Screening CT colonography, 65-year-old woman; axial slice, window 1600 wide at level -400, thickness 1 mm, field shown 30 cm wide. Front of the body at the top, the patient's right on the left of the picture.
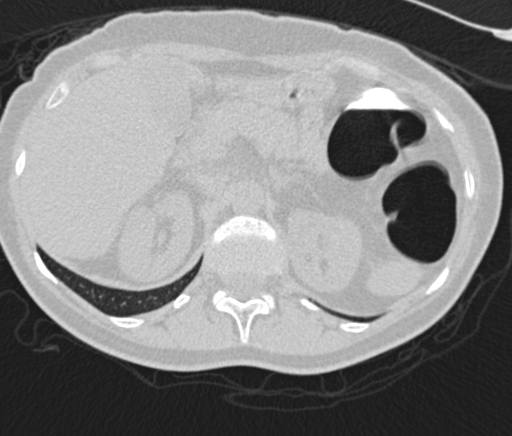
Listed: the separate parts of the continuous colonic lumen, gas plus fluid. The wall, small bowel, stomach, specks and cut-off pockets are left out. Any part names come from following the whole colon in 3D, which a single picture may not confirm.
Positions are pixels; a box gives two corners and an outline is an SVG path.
Patient prone (lying on the front): fluid settles along the anterior wall.
Level: about 12 cm above the iliac crests. 2 separate pieces of colon lumen.
| Part | Side | Place | Width | Content |
| --- | --- | --- | --- | --- |
| transverse colon | on the patient's left | outline M373 88L391 91L410 107V112L424 123V132L418 139L400 145L397 133L400 120L394 121L388 133L396 151L394 159L371 173L345 175L331 165L329 139L347 107Z | 3.5 cm | about 20% fluid, contrast-tagged, about 850 HU, up to 14 mm deep, fluid at x1=347 y1=88 x2=410 y2=111 |
| descending colon near the left colic (splenic) flexure | on the patient's left | x1=383 y1=165 x2=455 y2=261 | 3.4 cm | gas only |
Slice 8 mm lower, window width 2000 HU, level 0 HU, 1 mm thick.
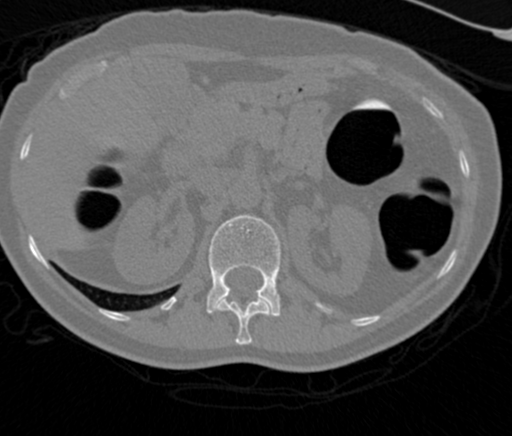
Colon lumen: 5 pieces.
| Part | Side | Place | Width | Content |
| --- | --- | --- | --- | --- |
| hepatic flexure | on the patient's right | x1=79 y1=192 x2=119 y2=228 | 2.0 cm | gas-filled, no fluid |
| hepatic flexure | on the patient's right | x1=92 y1=169 x2=119 y2=186 | 0.9 cm | gas-filled, no fluid |
| transverse colon | on the patient's left | x1=327 y1=100 x2=402 y2=184 | 3.8 cm | fluid fills about 5%, tagged bright, near 660 HU, up to 7 mm deep, fluid at x1=354 y1=100 x2=390 y2=111 |
| descending colon near the left colic (splenic) flexure | on the patient's left | x1=379 y1=195 x2=452 y2=268 | 3.0 cm | filled with gas |
| descending colon near the left colic (splenic) flexure | on the patient's left | x1=422 y1=181 x2=448 y2=194 | 0.6 cm | gas only |
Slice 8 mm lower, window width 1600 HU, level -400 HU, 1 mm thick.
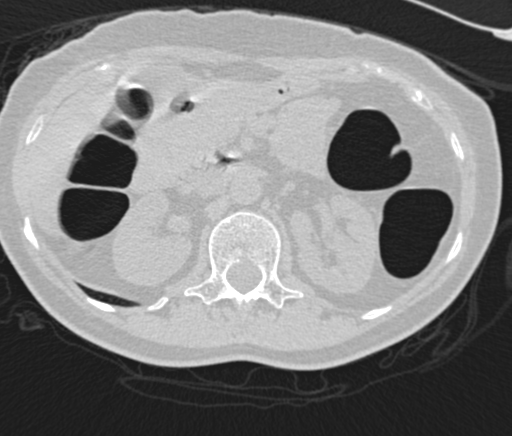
Colon lumen: 6 pieces.
| Part | Side | Place | Width | Content |
| --- | --- | --- | --- | --- |
| hepatic flexure | on the patient's right | x1=60 y1=189 x2=128 y2=239 | 2.9 cm | gas-filled, no fluid |
| hepatic flexure | on the patient's right | x1=69 y1=135 x2=135 y2=187 | 2.8 cm | gas only |
| hepatic flexure | on the patient's right | x1=109 y1=122 x2=133 y2=138 | 0.7 cm | gas only |
| transverse colon near the hepatic flexure | on the patient's right | outline M132 83L140 84L143 86L142 91L144 93L145 101L147 104V111L141 116H138L136 108L130 101L129 94L131 89L128 87H124V85Z | 0.9 cm | about 25% fluid, tagged bright, near 330 HU, up to 5 mm deep, fluid at x1=124 y1=83 x2=143 y2=90 |
| transverse colon | on the patient's left | x1=328 y1=110 x2=410 y2=189 | 3.5 cm | gas-filled, no fluid |
| descending colon | on the patient's left | x1=380 y1=190 x2=451 y2=277 | 3.6 cm | gas-filled, no fluid |